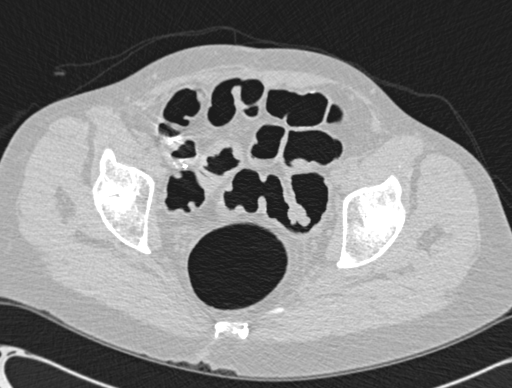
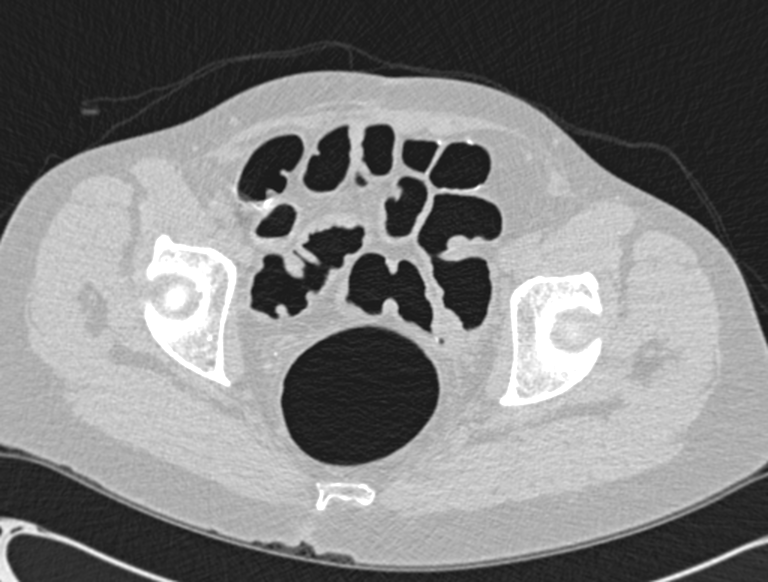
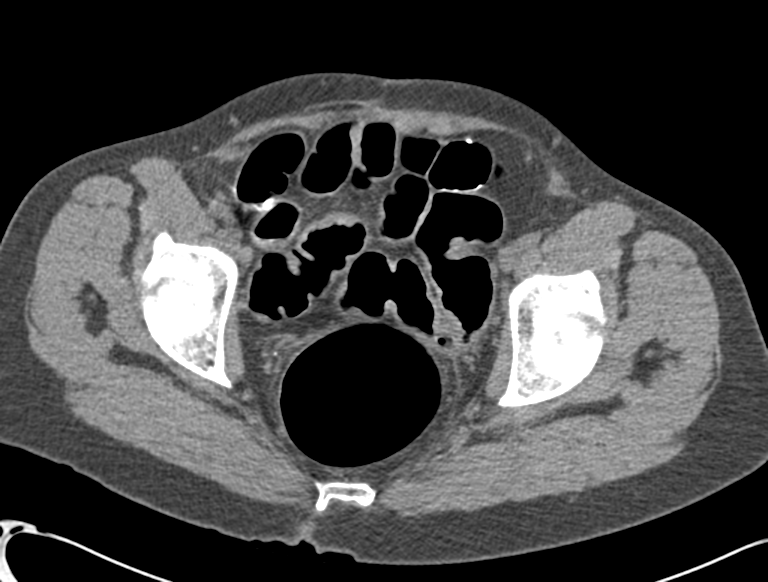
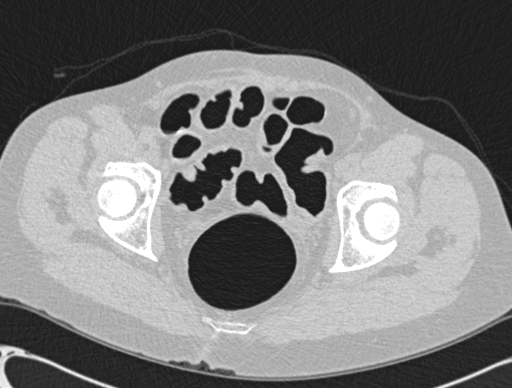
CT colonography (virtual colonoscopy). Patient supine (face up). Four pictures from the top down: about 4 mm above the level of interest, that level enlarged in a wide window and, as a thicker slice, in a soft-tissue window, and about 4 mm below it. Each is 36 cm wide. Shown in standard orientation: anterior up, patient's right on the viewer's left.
Level: about 13 cm below the top of the iliac crests.
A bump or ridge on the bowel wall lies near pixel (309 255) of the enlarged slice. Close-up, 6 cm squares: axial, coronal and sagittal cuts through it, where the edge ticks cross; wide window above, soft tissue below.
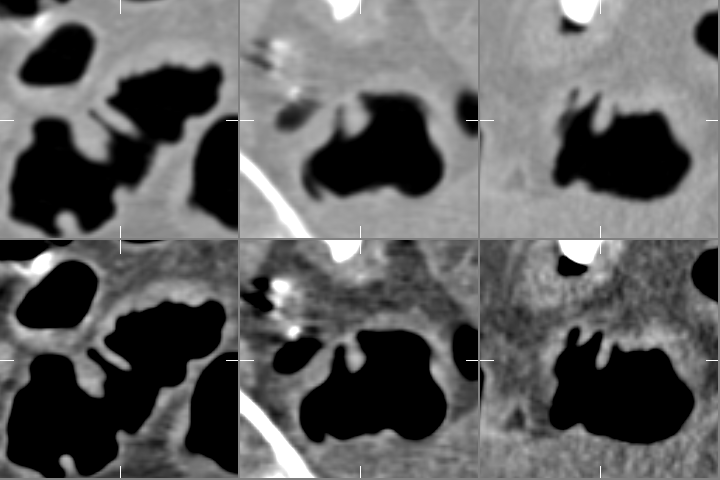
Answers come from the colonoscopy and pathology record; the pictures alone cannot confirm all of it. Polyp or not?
Likely a fold or residue; no polyp is recorded here or elsewhere in this colon.